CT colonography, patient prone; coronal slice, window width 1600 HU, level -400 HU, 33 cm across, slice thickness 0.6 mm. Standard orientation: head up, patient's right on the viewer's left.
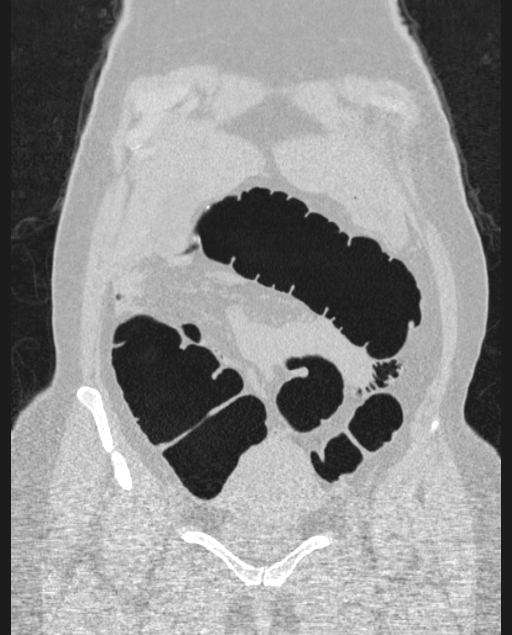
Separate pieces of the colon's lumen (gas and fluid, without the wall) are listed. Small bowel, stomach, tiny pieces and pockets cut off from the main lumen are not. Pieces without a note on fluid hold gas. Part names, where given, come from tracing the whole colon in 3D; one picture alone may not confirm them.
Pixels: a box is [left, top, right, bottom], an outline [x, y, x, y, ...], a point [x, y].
Colon lumen: 6 pieces.
1. Ascending colon near the cecum, on the patient's right: outline [141, 316, 174, 329, 180, 338, 179, 349, 185, 350, 189, 345, 207, 349, 218, 363, 210, 374, 212, 380, 223, 370, 231, 369, 242, 382, 236, 394, 210, 408, 193, 426, 155, 444, 137, 422, 140, 418, 134, 416, 112, 363, 113, 349, 126, 342, 114, 341, 116, 330]; 5.4 cm wide.
2. Cecum, on the patient's right: outline [244, 396, 255, 397, 263, 404, 266, 433, 238, 456, 214, 496, 197, 496, 184, 485, 163, 453, 206, 419]; 3.8 cm wide.
3. Transverse colon near the right colic (hepatic) flexure, on the patient's left: outline [255, 187, 302, 202, 303, 216, 316, 213, 334, 223, 346, 234, 347, 247, 353, 238, 368, 238, 388, 261, 400, 261, 419, 292, 420, 317, 417, 325, 412, 318, 407, 322, 397, 352, 373, 357, 368, 341, 353, 343, 333, 322, 336, 317, 326, 316, 328, 306, 318, 313, 293, 295, 294, 284, 279, 290, 274, 283, 260, 283, 259, 273, 251, 279, 238, 273, 235, 255, 228, 263, 208, 257, 196, 230, 200, 219, 226, 197, 240, 201]; 5.4 cm wide.
4. Sigmoid colon, on the patient's left: [277, 356, 342, 431]; 3.0 cm wide.
5. Sigmoid colon, on the patient's left: outline [341, 434, 344, 434, 359, 451, 361, 459, 353, 470, 341, 472, 336, 479, 329, 481, 322, 477, 315, 469, 311, 454, 315, 453, 323, 464, 325, 461, 325, 449, 329, 441]; 2.1 cm wide.
6. Sigmoid colon near the descending colon, on the patient's left: [349, 395, 402, 450]; 2.6 cm wide.